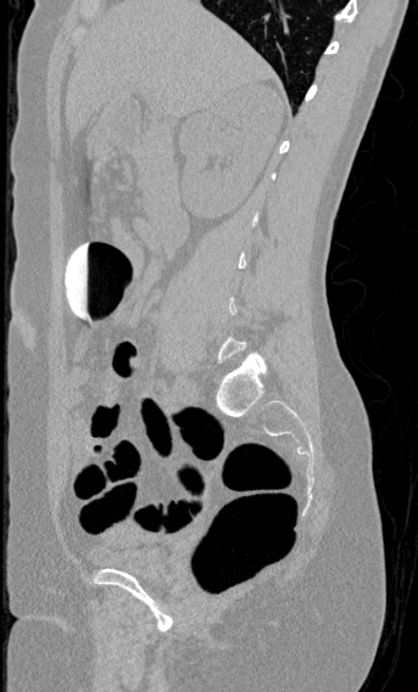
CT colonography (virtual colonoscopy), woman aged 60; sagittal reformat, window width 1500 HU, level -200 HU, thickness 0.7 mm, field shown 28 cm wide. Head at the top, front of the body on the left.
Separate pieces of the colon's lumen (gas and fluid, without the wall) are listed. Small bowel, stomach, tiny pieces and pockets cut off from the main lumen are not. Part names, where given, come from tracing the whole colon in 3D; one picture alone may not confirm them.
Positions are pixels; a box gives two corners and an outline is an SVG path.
Patient prone (face down): fluid settles along the anterior wall.
The plane lies 3 cm right of the midline. The open lumen of the colon shows in 3 places.
| Part | Place | Width | Content |
| --- | --- | --- | --- |
| colon | x1=65 y1=242 x2=131 y2=320 | 4.0 cm | 40% of it is fluid, contrast-tagged, about 630 HU, up to 18 mm deep, fluid at x1=65 y1=243 x2=92 y2=320 |
| colon | x1=192 y1=494 x2=296 y2=592 | 4.7 cm | gas only |
| colon | x1=223 y1=444 x2=290 y2=490 | 3.0 cm | gas only |